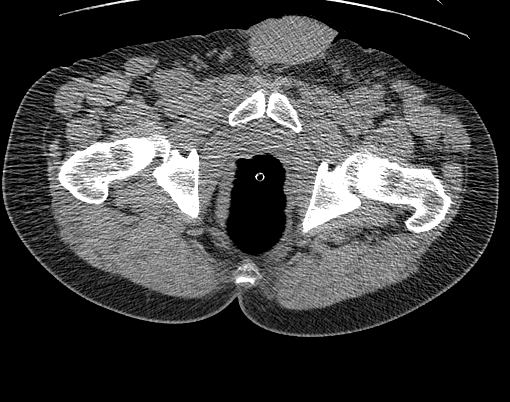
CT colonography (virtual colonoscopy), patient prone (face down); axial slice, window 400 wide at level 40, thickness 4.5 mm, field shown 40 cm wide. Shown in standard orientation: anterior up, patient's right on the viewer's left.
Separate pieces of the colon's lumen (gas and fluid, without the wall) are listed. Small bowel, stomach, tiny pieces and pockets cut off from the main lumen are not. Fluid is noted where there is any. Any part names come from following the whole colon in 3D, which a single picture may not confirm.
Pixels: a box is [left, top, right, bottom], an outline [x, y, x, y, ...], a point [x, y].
Height: about 17 cm below the iliac crests. The open lumen of the colon shows in one place.
1. Rectum, near the midline: [231, 157, 282, 248]; 3.6 cm wide.